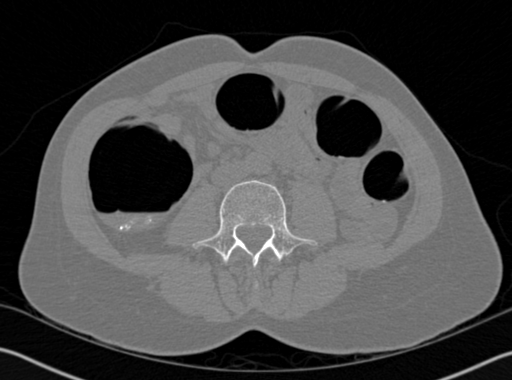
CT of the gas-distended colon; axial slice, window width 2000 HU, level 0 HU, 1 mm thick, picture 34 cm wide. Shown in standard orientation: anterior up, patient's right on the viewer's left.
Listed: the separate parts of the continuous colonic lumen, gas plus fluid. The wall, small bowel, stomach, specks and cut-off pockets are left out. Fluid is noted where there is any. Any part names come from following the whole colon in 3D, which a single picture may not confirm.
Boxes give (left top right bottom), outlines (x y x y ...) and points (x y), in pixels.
Position: supine, as the fluid layers on the back side.
Level: about 2 cm above the top of the iliac crests. The open lumen of the colon shows in 4 places.
1. Ascending colon, on the patient's right: (89 126 192 232); 6.2 cm wide; 15% of it is fluid, untagged (50 HU), up to 16 mm deep, fluid at (98 209 167 232).
2. Transverse colon, near the midline: (216 74 283 129); 3.6 cm wide.
3. Transverse colon, on the patient's left: (317 96 380 156); 3.4 cm wide.
4. Descending colon, on the patient's left: (363 152 407 200); 2.2 cm wide.